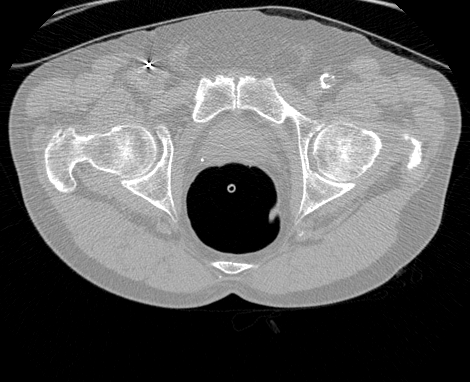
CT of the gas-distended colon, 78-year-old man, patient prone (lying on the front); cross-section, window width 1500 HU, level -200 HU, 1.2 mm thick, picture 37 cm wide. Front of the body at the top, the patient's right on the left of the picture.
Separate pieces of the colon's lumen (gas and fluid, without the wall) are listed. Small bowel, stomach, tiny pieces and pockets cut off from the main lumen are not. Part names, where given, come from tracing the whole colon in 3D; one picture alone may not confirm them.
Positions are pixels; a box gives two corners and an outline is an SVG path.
Level: about 15 cm below the top of the iliac crests. Colon lumen: one piece.
Rectum, across the midline, at x1=187 y1=164 x2=278 y2=253: 6.2 cm wide, filled with gas.